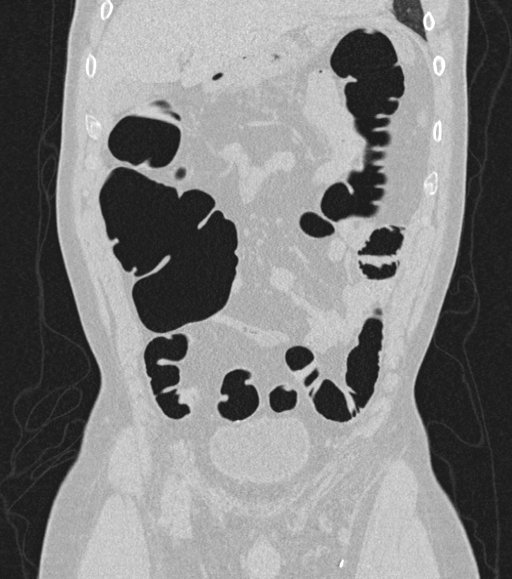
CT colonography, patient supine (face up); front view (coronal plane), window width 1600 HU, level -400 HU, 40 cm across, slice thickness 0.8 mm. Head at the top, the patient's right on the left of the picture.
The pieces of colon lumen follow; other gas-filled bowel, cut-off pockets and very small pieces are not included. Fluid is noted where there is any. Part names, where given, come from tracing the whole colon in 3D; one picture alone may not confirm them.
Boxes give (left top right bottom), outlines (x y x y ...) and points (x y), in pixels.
The open lumen of the colon shows in 12 places.
Cecum near the ascending colon, on the patient's right, at (100 167 237 332): 5.7 cm wide. Transverse colon near the right colic (hepatic) flexure, on the patient's right, at (109 116 179 166): 3.5 cm wide. Sigmoid colon, on the patient's right, at outline (180 334 186 339 184 355 178 360 162 357 155 362 159 366 169 365 178 369 178 381 159 391 161 394 166 394 175 389 177 403 187 406 189 411 175 418 167 415 156 400 157 395 154 394 151 384 152 377 147 372 145 351 148 344 155 338 172 339 173 335): 1.7 cm wide. Sigmoid colon, near the midline, at (218 370 258 420): 2.3 cm wide. Sigmoid colon, near the midline, at (270 386 296 411): 1.6 cm wide. Sigmoid colon, on the patient's left, at (286 346 312 369): 1.7 cm wide. Transverse colon, on the patient's left, at (300 213 333 237): 1.6 cm wide. Sigmoid colon, on the patient's left, at (305 370 317 384): 0.5 cm wide. Sigmoid colon, on the patient's left, at outline (326 379 334 384 343 395 350 418 342 421 331 419 327 418 317 410 314 402 315 395 323 381): 2.3 cm wide. Transverse colon, on the patient's left, at outline (373 152 380 153 381 156 369 162 373 166 380 167 376 172 382 174 384 179 383 182 373 185 374 188 382 190 379 198 370 201 375 206 374 211 369 215 352 213 336 220 328 217 321 207 326 191 333 184 342 183 352 195 355 191 348 181 350 175 353 172 362 172 368 160 366 155): 2.4 cm wide. Left colic (splenic) flexure running into the transverse colon, on the patient's left, at outline (356 30 384 35 396 56 392 65 399 67 403 76 402 93 387 98 397 102 396 108 390 114 382 112 374 116 387 119 384 125 371 129 387 134 383 145 369 146 348 108 346 85 358 80 350 74 338 75 331 66 335 48): 3.7 cm wide. Sigmoid colon, on the patient's left, at outline (368 319 375 319 381 323 380 348 377 351 378 361 376 363 378 370 372 393 362 407 357 407 358 410 350 393 355 395 356 391 346 381 347 361 351 351 359 344 359 335): 2.3 cm wide.